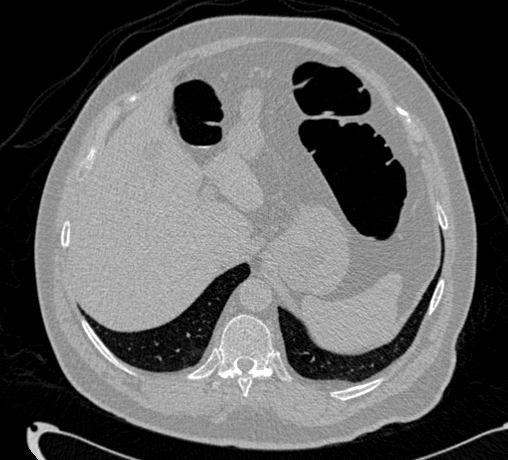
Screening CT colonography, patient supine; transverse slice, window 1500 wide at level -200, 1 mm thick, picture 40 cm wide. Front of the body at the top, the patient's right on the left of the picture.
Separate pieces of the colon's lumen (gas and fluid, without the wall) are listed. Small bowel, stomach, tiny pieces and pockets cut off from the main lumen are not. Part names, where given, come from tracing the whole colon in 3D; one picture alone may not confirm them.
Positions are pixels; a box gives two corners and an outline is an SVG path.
Level: about 18 cm above the iliac crests. 3 separate pieces of colon lumen.
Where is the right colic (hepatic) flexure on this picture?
On the patient's right, x1=174 y1=80 x2=222 y2=144, 3.2 cm wide, gas only.
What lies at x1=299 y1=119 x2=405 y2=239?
Descending colon near the splenic flexure, 5.0 cm wide, gas only.
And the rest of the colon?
Splenic flexure, on the patient's left, x1=293 y1=62 x2=369 y2=115, 3.3 cm wide, filled with gas.
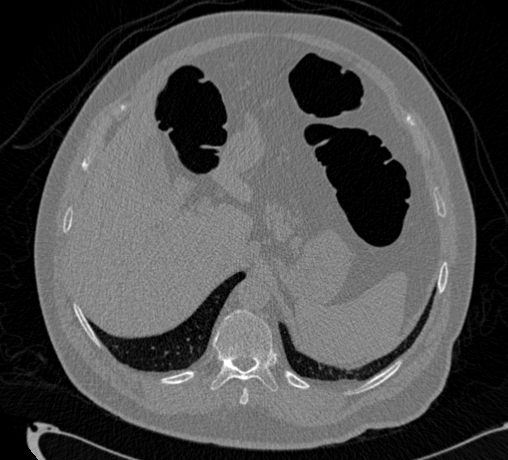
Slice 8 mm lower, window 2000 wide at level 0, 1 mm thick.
3 separate pieces of colon lumen.
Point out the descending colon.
On the patient's left, outline M313 124L363 130L368 136L377 137L379 146L389 152L384 165L394 160L402 166L409 189V196L404 199L408 206L400 231L390 243L371 244L352 226L336 195L338 190L328 178L327 166L316 156L315 150L331 138L310 144L305 137L306 128Z, 5.0 cm wide, no fluid.
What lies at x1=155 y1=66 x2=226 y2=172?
Right colic (hepatic) flexure running into the ascending colon, 4.3 cm wide, filled with gas.
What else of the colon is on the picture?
Splenic flexure running into the transverse colon, on the patient's left, x1=289 y1=53 x2=362 y2=116, 4.0 cm wide, filled with gas.
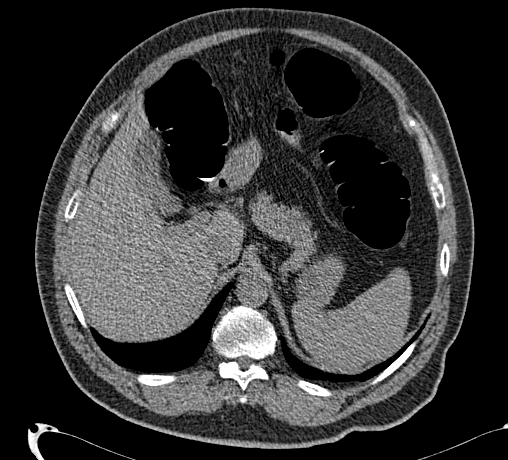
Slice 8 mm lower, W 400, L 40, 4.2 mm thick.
The open lumen of the colon shows in 3 places.
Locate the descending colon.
On the patient's left, outline M339 137L369 145L384 157L378 164L394 166L405 181L407 196L396 198L408 202V215L401 235L389 246L368 244L346 224V211L354 214L360 208L357 202L341 200L339 189L349 181L336 180L331 168L340 158L328 160L323 155L324 144Z, 3.8 cm wide, filled with gas.
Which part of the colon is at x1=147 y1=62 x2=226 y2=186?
Right colic (hepatic) flexure running into the ascending colon, 4.4 cm wide, gas-filled; some tagged residue lies along the wall.
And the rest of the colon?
Splenic flexure running into the transverse colon, on the patient's left, x1=286 y1=50 x2=357 y2=116, 4.2 cm wide, no fluid.